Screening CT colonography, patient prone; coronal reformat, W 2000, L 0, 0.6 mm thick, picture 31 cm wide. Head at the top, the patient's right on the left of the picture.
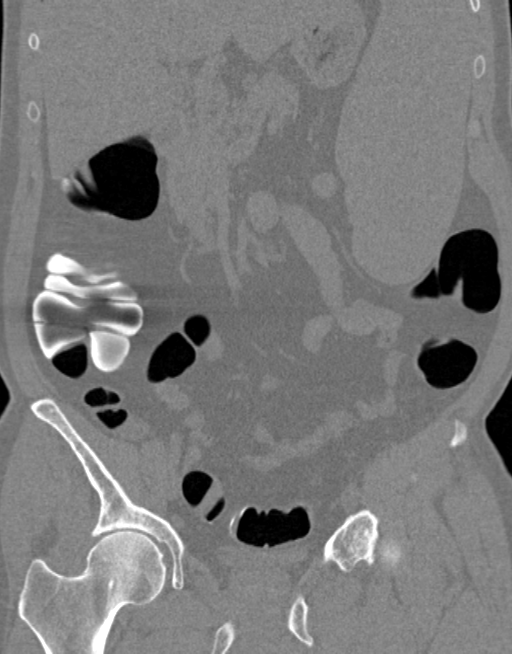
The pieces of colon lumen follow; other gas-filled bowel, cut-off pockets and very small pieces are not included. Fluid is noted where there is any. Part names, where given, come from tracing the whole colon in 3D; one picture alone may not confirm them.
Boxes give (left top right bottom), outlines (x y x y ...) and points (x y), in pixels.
The open lumen of the colon shows in 8 places.
Colon, on the patient's right, at outline (56 253 74 259 95 274 113 274 101 283 121 282 136 298 141 310 138 328 128 331 127 353 111 371 97 368 95 347 91 347 91 353 86 338 62 345 53 356 84 346 85 368 78 376 61 371 50 354 44 353 34 319 34 302 45 289 47 261): 4.2 cm wide, both gas and fluid. Colon, on the patient's right, at (72 140 158 219): 3.8 cm wide. Colon, on the patient's right, at outline (174 333 180 334 192 347 194 352 193 361 176 376 166 376 159 381 153 381 148 376 152 356 157 347): 2.1 cm wide. Colon, on the patient's right, at (183 471 211 505): 1.5 cm wide. Colon, near the midline, at (185 316 208 345): 1.4 cm wide. Colon, near the midline, at (237 507 309 545): 1.9 cm wide. Colon, on the patient's left, at outline (468 230 488 233 496 248 499 296 489 311 476 311 466 306 462 276 456 279 450 293 439 291 436 296 415 294 416 287 433 269 438 276 441 254 449 238): 2.9 cm wide. Colon, on the patient's left, at (419 341 475 387): 2.5 cm wide.